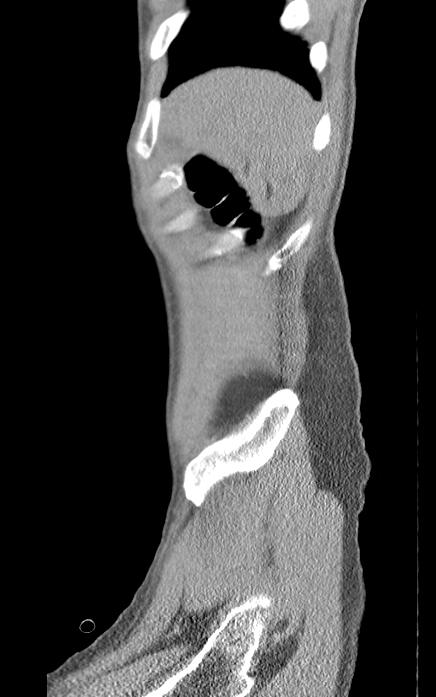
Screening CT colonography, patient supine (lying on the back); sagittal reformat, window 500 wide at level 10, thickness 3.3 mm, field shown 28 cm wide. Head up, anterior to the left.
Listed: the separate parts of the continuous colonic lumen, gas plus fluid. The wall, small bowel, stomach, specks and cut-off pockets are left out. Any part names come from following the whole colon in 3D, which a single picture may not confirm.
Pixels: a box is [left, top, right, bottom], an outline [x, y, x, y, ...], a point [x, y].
The plane lies 12 cm right of the midline. 2 separate pieces of colon lumen.
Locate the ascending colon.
Outline [196, 159, 212, 163, 215, 167, 224, 171, 234, 183, 234, 186, 211, 206, 200, 201, 196, 196, 201, 187, 197, 187, 194, 190, 190, 186, 186, 167], 1.8 cm wide, gas-filled, no fluid; outline [237, 191, 240, 191, 243, 194, 243, 198, 247, 206, 240, 210, 225, 223, 223, 223, 222, 221, 218, 221, 215, 218, 213, 210, 219, 207, 226, 201, 230, 195], 1.2 cm wide, filled with gas.